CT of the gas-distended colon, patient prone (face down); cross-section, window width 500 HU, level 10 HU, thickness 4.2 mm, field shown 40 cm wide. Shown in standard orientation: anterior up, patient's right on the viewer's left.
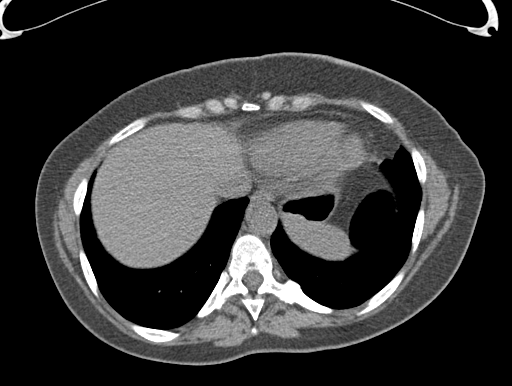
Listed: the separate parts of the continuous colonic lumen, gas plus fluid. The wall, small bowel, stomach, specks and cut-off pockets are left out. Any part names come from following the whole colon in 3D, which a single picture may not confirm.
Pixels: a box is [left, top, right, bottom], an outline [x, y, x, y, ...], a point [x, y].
The slice lies about 22 cm above the top of the iliac crests. Colon lumen: one piece.
1. Left colic (splenic) flexure, on the patient's left: [352, 193, 391, 243]; 2.3 cm wide; gas only.